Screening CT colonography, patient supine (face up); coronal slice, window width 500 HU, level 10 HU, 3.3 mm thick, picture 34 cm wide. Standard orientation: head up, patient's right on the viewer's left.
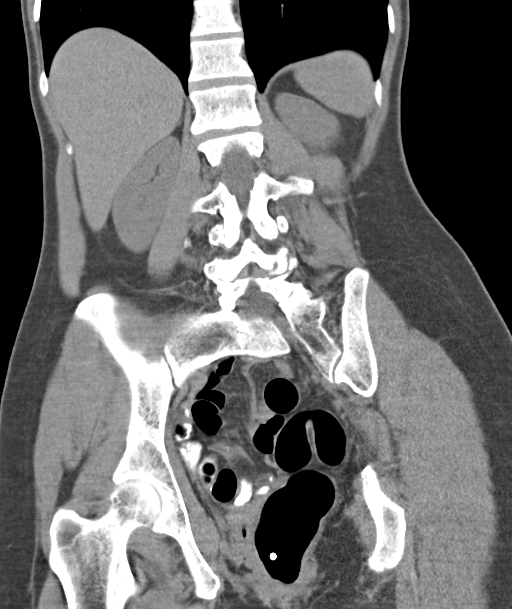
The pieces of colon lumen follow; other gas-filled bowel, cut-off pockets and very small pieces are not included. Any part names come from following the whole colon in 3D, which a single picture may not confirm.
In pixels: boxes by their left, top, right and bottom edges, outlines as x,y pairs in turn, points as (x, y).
Colon lumen: 4 pieces.
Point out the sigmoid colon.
On the patient's left, (l=276, t=417, r=309, b=468), 2.1 cm wide, gas only; on the patient's left, (l=315, t=413, r=343, b=462), 1.8 cm wide, gas-filled, no fluid.
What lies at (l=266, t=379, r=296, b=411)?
Upper rectum or lowest sigmoid colon, 1.9 cm wide, gas only.
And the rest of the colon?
Rectum, outline (306,473,322,475,328,480,332,500,318,518,300,554,295,578,282,580,269,572,258,550,256,536,269,498,293,478), 3.6 cm wide, gas-filled; some tagged residue lies along the wall.